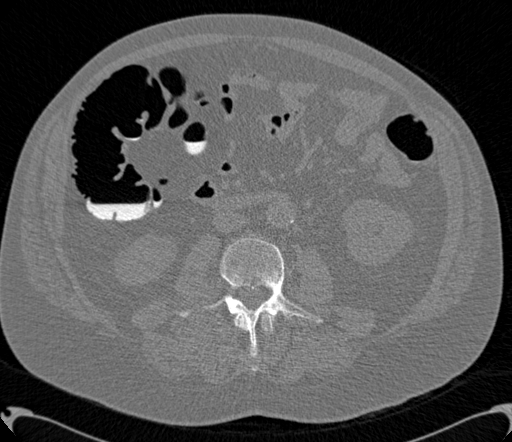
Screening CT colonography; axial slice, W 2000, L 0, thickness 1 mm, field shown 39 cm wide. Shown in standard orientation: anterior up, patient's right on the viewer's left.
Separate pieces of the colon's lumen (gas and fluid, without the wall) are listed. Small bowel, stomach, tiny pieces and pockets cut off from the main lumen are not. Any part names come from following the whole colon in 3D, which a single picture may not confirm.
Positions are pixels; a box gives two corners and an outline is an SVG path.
The fluid lies against the posterior wall of the bowel, so the patient is supine (lying on the back).
Level: about 4 cm above the iliac crests. The open lumen of the colon shows in 5 places.
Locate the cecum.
On the patient's right, x1=160 y1=68 x2=184 y2=95, 1.5 cm wide, filled with gas; on the patient's right, x1=169 y1=108 x2=186 y2=127, 1.0 cm wide, gas-filled, no fluid; on the patient's right, x1=184 y1=123 x2=204 y2=153, 1.4 cm wide, 45% of it is fluid, contrast-tagged, about 860 HU, up to 11 mm deep, fluid at x1=185 y1=140 x2=204 y2=153.
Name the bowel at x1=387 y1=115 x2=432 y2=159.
Descending colon, 2.3 cm wide, filled with gas.
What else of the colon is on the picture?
Ascending colon near the cecum, on the patient's right, outline M132 65L147 71L145 82L149 86H153L152 79L157 82L165 106L158 122L148 128L145 126L150 114L146 109L141 111L140 117L134 119L141 130L137 136L124 135L116 125L110 128L121 142L119 153L123 157L112 180L118 181L129 164L140 176L133 184L148 189L145 200L154 199L155 189L160 204L132 220H103L89 210L86 194L72 176L78 174V159L72 149L77 140L72 136L86 98L115 72Z, 3.7 cm wide, about 10% fluid, contrast-tagged, about 830 HU, up to 19 mm deep, fluid at x1=86 y1=197 x2=160 y2=221.